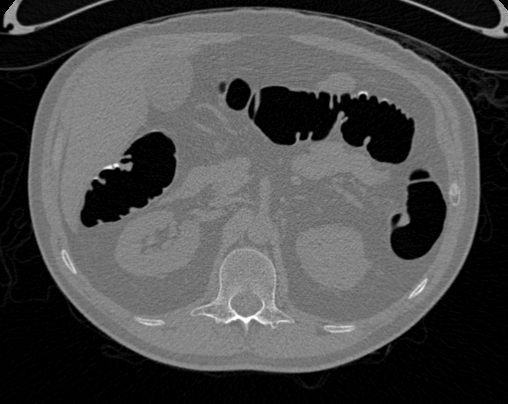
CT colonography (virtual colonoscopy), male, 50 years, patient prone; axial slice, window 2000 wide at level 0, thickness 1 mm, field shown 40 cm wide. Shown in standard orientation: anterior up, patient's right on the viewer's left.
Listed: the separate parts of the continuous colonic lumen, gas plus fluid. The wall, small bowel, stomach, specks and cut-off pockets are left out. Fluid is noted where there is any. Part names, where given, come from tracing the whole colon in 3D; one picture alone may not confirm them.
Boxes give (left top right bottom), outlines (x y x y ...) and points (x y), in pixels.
Level: about 14 cm above the iliac crests. Colon lumen: 5 pieces.
| Part | Side | Place | Width | Content |
| --- | --- | --- | --- | --- |
| right colic (hepatic) flexure running into the ascending colon | on the patient's right | outline (155 132 168 138 174 147 171 181 159 194 148 196 144 205 130 206 118 219 97 218 95 224 85 225 81 212 87 192 93 189 92 182 106 183 100 173 107 169 107 164 118 164 120 171 131 171 134 163 121 161 132 157 125 152 137 140) | 3.2 cm | under 5% fluid, tagged bright, near 630 HU, up to 5 mm deep, fluid at (106 164 119 169) |
| transverse colon | near the midline | (226 79 249 109) | 1.7 cm | gas |
| transverse colon near the left colic (splenic) flexure | on the patient's left | outline (273 86 313 93 316 99 321 92 326 93 330 110 334 107 333 97 339 104 346 94 351 100 361 95 366 100 374 96 378 104 394 105 413 123 407 155 399 162 374 158 367 148 370 135 364 137 361 145 350 144 341 130 349 118 343 110 337 112 328 132 320 139 312 139 313 131 309 130 304 139 296 131 290 144 274 142 255 123 261 90) | 3.6 cm | gas-filled; some tagged residue lies along the wall |
| descending colon | on the patient's left | (391 182 445 258) | 2.9 cm | gas |
| descending colon | on the patient's left | (410 171 428 179) | 0.6 cm | gas |